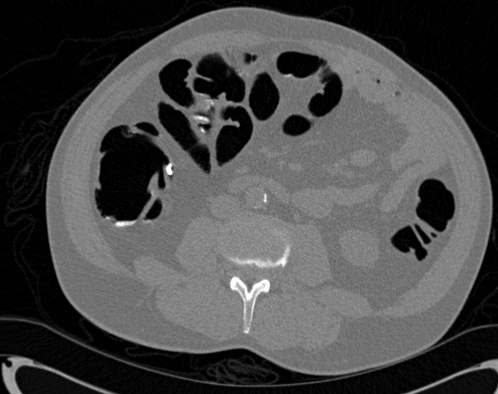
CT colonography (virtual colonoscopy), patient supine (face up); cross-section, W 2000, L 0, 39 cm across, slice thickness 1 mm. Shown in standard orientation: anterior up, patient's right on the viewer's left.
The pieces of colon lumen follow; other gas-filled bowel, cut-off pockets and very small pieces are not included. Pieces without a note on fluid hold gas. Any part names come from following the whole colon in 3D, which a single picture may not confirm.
Positions are pixels; a box gives two corners and an outline is an SVG path.
The slice lies about 2 cm above the iliac crests. The open lumen of the colon shows in 7 places.
Ascending colon near the hepatic flexure, on the patient's right, at outline M120 126H126L127 133L121 130L126 138L135 134L145 136L167 159L161 166L164 186H159V171L156 170L146 186L148 199L134 222L123 226L116 225L113 214L109 215L110 219L102 215L96 200V190L102 186L99 179L101 161L107 152L101 151L102 141L110 130Z: 4.0 cm wide, under 5% fluid, tagged bright, near 630 HU, up to 6 mm deep, fluid at x1=116 y1=219 x2=134 y2=226. Ascending colon, on the patient's right, at x1=136 y1=123 x2=157 y2=134: 0.7 cm wide. Hepatic flexure, on the patient's right, at x1=146 y1=201 x2=160 y2=218: 0.7 cm wide. Transverse colon, on the patient's right, at outline M209 56L214 59H220L242 81L244 92L241 100L227 99L225 91L220 92L216 98L194 88V81L197 78L208 82L213 81L212 78L197 71L199 63Z: 1.8 cm wide. Descending colon, on the patient's left, at outline M406 227H410L421 247L426 252V254L420 259L417 257L416 250L413 247L409 246L407 251H403L395 246L392 242L393 237L400 230Z: 1.5 cm wide. Descending colon, on the patient's left, at x1=416 y1=225 x2=429 y2=242: 0.4 cm wide. Descending colon, on the patient's left, at x1=417 y1=180 x2=453 y2=230: 2.6 cm wide.